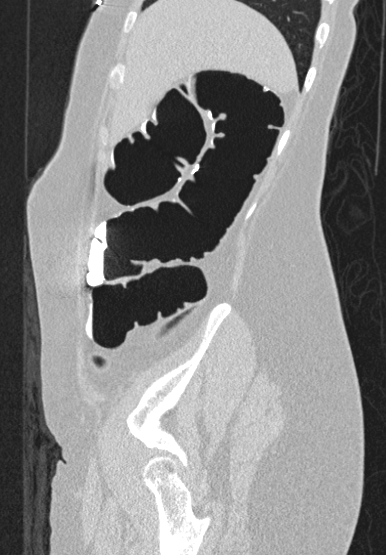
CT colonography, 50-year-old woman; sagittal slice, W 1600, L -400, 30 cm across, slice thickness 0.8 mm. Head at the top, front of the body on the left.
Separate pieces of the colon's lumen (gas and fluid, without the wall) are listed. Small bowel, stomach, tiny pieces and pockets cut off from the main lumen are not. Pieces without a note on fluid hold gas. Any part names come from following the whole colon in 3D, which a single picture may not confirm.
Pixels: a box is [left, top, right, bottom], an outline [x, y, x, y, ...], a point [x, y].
The fluid lies against the anterior wall of the bowel, so the patient is prone (face down).
The plane lies 10 cm right of the midline. The open lumen of the colon shows in 3 places.
Sigmoid colon at outline [184, 265, 201, 271, 206, 287, 201, 298, 183, 301, 182, 307, 167, 315, 158, 310, 155, 320, 148, 324, 134, 321, 123, 341, 112, 347, 99, 344, 86, 333, 93, 288, 120, 285, 126, 289, 129, 282, 161, 267]: 3.7 cm wide, about 5% fluid, contrast-tagged, about 530 HU, up to 7 mm deep, fluid at [85, 301, 93, 338]. Stretch from the hepatic flexure to the cecum at outline [207, 71, 244, 76, 279, 99, 283, 122, 266, 126, 278, 132, 264, 166, 252, 175, 247, 196, 217, 244, 202, 257, 131, 258, 139, 272, 108, 279, 104, 261, 103, 279, 87, 287, 88, 249, 103, 221, 139, 208, 157, 212, 162, 202, 192, 214, 179, 193, 187, 180, 195, 181, 214, 139, 225, 136, 215, 127, 227, 118, 224, 112, 213, 117, 198, 103, 197, 74]: 4.3 cm wide, about 5% fluid, contrast-tagged, about 2560 HU, up to 18 mm deep, fluid at [86, 221, 108, 286]. Transverse colon near the hepatic flexure at outline [172, 89, 199, 114, 204, 142, 192, 163, 181, 156, 174, 158, 182, 165, 173, 163, 180, 175, 165, 192, 134, 204, 123, 204, 109, 193, 104, 181, 107, 172, 116, 168, 115, 147, 125, 138, 132, 144, 136, 132, 147, 140, 151, 138, 142, 130, 142, 123, 159, 123, 152, 117, 154, 109, 156, 119, 157, 106]: 4.5 cm wide, under 5% fluid, tagged (770 HU), up to 5 mm deep, fluid at [141, 122, 147, 131].